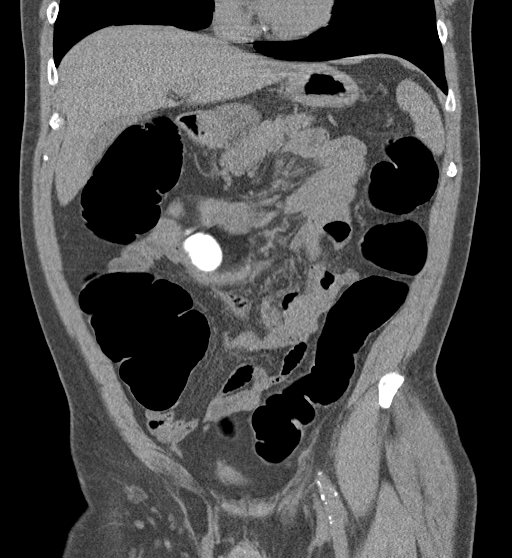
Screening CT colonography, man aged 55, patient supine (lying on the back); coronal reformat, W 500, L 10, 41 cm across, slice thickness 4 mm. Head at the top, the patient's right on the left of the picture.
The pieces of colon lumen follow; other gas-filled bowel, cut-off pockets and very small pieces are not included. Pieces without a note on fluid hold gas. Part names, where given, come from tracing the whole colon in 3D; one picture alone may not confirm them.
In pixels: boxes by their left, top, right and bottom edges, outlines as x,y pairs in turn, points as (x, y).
6 separate pieces of colon lumen.
Loop of colon, on the patient's right, at outline (115,274,145,275,151,285,159,280,175,284,191,300,188,307,185,303,175,315,179,318,194,310,206,321,208,336,203,353,167,407,151,408,136,397,120,373,122,364,134,356,112,359,103,350,92,323,99,309,85,310,82,306,81,292,88,285): 5.9 cm wide. Loop of colon, on the patient's right, at outline (164,120,174,127,176,134,172,139,180,145,181,157,175,182,167,190,153,190,159,197,153,204,158,208,156,222,145,231,132,232,125,242,99,234,84,216,82,204,82,195,95,176,95,169,127,129,137,126,148,133,151,125,161,132,157,123): 5.5 cm wide. Loop of colon, on the patient's right, at (l=186, t=235, r=220, b=269): 2.3 cm wide, filled with fluid, tagged (790 HU). Loop of colon, on the patient's left, at outline (374,277,402,284,403,299,387,318,366,331,355,350,347,352,353,366,341,393,324,403,303,391,301,396,312,414,306,421,294,414,288,417,298,432,296,443,280,458,264,457,257,448,266,440,256,435,256,410,266,407,272,397,282,395,312,373,332,308,354,283): 3.8 cm wide. Loop of colon, on the patient's left, at (l=364, t=223, r=425, b=273): 3.7 cm wide. Loop of colon, on the patient's left, at (l=371, t=139, r=437, b=212): 3.4 cm wide.